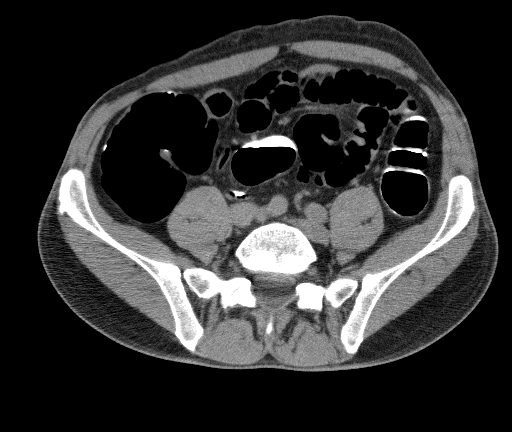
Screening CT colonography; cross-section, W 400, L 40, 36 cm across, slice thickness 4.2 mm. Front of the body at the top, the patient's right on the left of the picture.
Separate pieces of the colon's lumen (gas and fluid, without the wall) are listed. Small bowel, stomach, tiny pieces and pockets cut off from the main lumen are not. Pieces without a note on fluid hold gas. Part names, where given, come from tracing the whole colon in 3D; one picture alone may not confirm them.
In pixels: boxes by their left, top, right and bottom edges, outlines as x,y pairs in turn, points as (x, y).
Position: prone (lying on the front), as the fluid layers on the anterior side.
Height: about 4 cm below the iliac crests. 5 separate pieces of colon lumen.
Cecum near the ascending colon, on the patient's right, at outline (155,94,172,95,174,104,179,96,193,98,205,115,202,130,207,131,212,123,215,136,207,164,198,172,184,168,170,146,158,148,158,159,182,178,182,189,165,214,143,220,131,215,109,193,105,179,112,183,114,176,103,168,102,159,115,128,131,114,135,104): 4.1 cm wide. Sigmoid colon, near the midline, at (l=233, t=137, r=293, b=184): 2.7 cm wide, about 20% fluid, tagged bright, near 1830 HU, up to 9 mm deep, fluid at (l=243, t=137, r=292, b=149). Sigmoid-descending junction, on the patient's left, at (l=382, t=172, r=426, b=213): 2.7 cm wide, gas-filled; some tagged residue lies along the wall. Sigmoid-descending junction, on the patient's left, at (l=390, t=151, r=424, b=166): 0.9 cm wide, gas-filled; some tagged residue lies along the wall. Sigmoid-descending junction, on the patient's left, at (l=396, t=117, r=425, b=146): 1.5 cm wide, about 10% fluid, contrast-tagged, about 730 HU, up to 4 mm deep, fluid at (l=408, t=117, r=422, b=122).
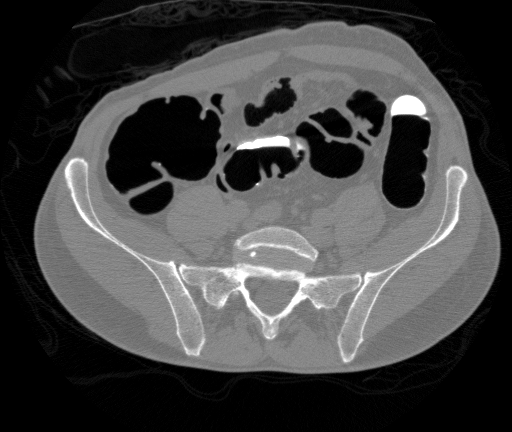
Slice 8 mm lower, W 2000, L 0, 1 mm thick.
4 separate pieces of colon lumen.
Cecum, on the patient's right, at (l=106, t=96, r=219, b=192): 4.3 cm wide. Cecum-ascending junction, on the patient's right, at outline (164,182,167,182,171,185,172,193,169,201,161,209,149,213,143,213,131,206,131,199): 1.6 cm wide. Sigmoid colon, near the midline, at outline (275,136,286,137,289,140,288,150,296,162,301,157,295,167,281,177,280,167,272,161,268,176,259,162,259,179,252,186,243,190,232,187,226,179,224,170,237,151,238,145): 2.4 cm wide, 25% of it is fluid, contrast-tagged, about 2020 HU, up to 11 mm deep, fluid at (l=237, t=136, r=290, b=150). Sigmoid colon near the descending colon, on the patient's left, at (l=383, t=95, r=429, b=206): 2.8 cm wide, fluid fills about 15%, tagged (1970 HU), up to 19 mm deep, fluid at (l=391, t=95, r=427, b=121).
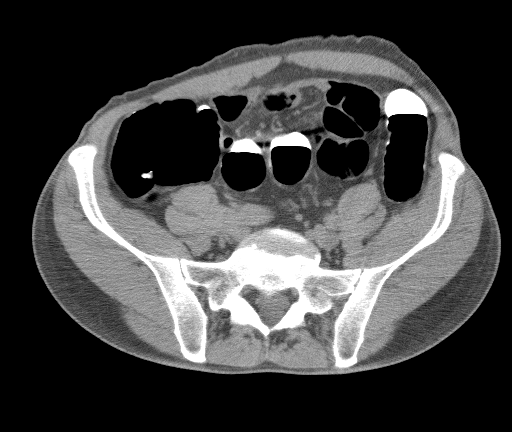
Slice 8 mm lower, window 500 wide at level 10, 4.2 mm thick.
Colon lumen: 4 pieces.
Cecum, on the patient's right, at (l=112, t=101, r=218, b=195): 5.0 cm wide, gas-filled; some tagged residue lies along the wall. Sigmoid colon, near the midline, at (l=223, t=140, r=263, b=186): 2.5 cm wide, fluid fills about 20%, tagged (2800 HU), up to 11 mm deep, fluid at (l=232, t=140, r=258, b=155). Sigmoid colon, near the midline, at (l=271, t=133, r=309, b=183): 2.6 cm wide, 30% of it is fluid, tagged bright, near 1220 HU, up to 13 mm deep, fluid at (l=271, t=133, r=309, b=150). Sigmoid colon near the descending colon, on the patient's left, at (l=385, t=90, r=425, b=199): 2.6 cm wide, about 25% fluid, contrast-tagged, about 1950 HU, up to 20 mm deep, fluid at (l=389, t=90, r=425, b=117).